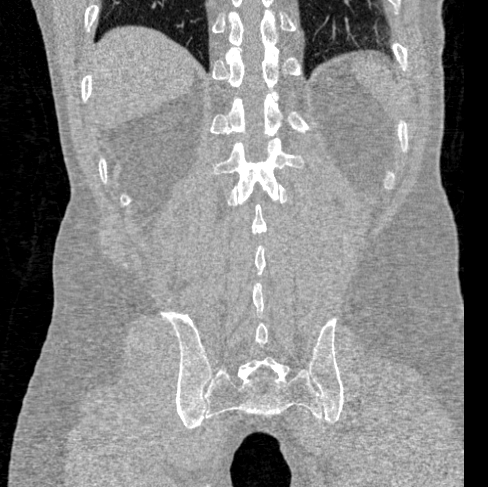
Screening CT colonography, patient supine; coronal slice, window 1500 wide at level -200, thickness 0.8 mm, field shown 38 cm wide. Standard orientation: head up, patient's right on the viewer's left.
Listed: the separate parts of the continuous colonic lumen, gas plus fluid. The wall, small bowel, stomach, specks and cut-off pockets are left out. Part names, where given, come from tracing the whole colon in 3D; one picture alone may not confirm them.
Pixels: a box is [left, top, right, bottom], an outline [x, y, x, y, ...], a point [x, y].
Colon lumen: one piece.
1. Rectum, near the midline: [230, 433, 290, 486]; 3.7 cm wide; filled with gas.